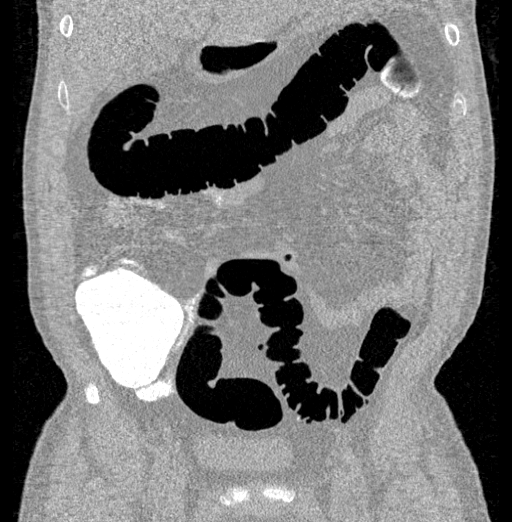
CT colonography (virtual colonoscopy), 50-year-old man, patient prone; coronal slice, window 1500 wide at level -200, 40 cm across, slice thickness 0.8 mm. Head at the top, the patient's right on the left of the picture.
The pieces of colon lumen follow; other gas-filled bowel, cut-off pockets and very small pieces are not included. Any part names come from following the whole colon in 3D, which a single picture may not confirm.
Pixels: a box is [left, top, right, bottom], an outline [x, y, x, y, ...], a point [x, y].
The open lumen of the colon shows in 7 places.
1. Cecum, on the patient's right: [76, 266, 182, 386]; 6.8 cm wide; filled with fluid, contrast-tagged, about 700 HU.
2. Transverse colon, across the midline: outline [375, 23, 412, 62, 419, 77, 414, 94, 401, 95, 383, 82, 388, 61, 374, 70, 368, 44, 363, 75, 353, 77, 349, 89, 338, 85, 347, 97, 343, 111, 330, 120, 320, 114, 323, 130, 298, 143, 291, 138, 287, 149, 273, 162, 259, 163, 250, 178, 234, 177, 230, 187, 206, 180, 198, 190, 164, 189, 159, 198, 143, 198, 139, 191, 135, 196, 114, 192, 90, 168, 92, 128, 103, 107, 125, 90, 146, 85, 158, 99, 144, 98, 155, 105, 151, 120, 127, 132, 124, 151, 136, 140, 148, 146, 151, 136, 171, 139, 178, 130, 240, 125, 245, 133, 251, 118, 261, 121, 267, 137, 266, 119, 277, 117, 272, 105, 303, 64, 315, 53, 321, 56, 319, 48, 345, 27]; 4.3 cm wide; gas-filled; some tagged residue lies along the wall.
3. Sigmoid colon, on the patient's right: outline [202, 327, 210, 329, 202, 334, 220, 341, 220, 363, 215, 377, 206, 381, 207, 386, 213, 389, 220, 379, 237, 378, 266, 385, 280, 405, 281, 418, 274, 425, 244, 429, 234, 420, 213, 421, 198, 415, 183, 400, 176, 384, 178, 365, 188, 342]; 3.7 cm wide; gas-filled, no fluid.
4. Sigmoid colon, on the patient's right: outline [210, 279, 214, 279, 216, 281, 219, 290, 223, 294, 222, 297, 214, 294, 213, 295, 213, 297, 221, 307, 218, 315, 216, 313, 214, 315, 214, 318, 208, 318, 201, 316, 199, 314, 200, 306, 198, 301, 201, 302, 204, 295, 208, 293, 206, 286]; 1.5 cm wide; no fluid.
5. Sigmoid colon, near the midline: outline [250, 259, 274, 261, 294, 279, 295, 291, 282, 299, 295, 299, 302, 311, 294, 327, 302, 334, 291, 346, 298, 357, 291, 362, 307, 365, 304, 381, 316, 383, 317, 394, 324, 388, 335, 393, 335, 418, 328, 403, 325, 418, 309, 422, 298, 413, 300, 401, 289, 405, 290, 392, 283, 393, 286, 384, 276, 377, 285, 362, 267, 356, 267, 343, 281, 328, 261, 320, 264, 304, 254, 299, 256, 282, 247, 293, 234, 295, 217, 279, 222, 264]; 2.5 cm wide; no fluid.
6. Sigmoid colon, on the patient's left: outline [348, 386, 356, 395, 361, 398, 362, 403, 359, 406, 355, 404, 355, 410, 353, 413, 346, 421, 343, 422, 342, 418, 345, 414, 345, 410, 342, 392, 346, 390]; 1.2 cm wide; no fluid.
7. Sigmoid colon, on the patient's left: outline [382, 308, 389, 308, 407, 320, 409, 327, 404, 336, 393, 339, 396, 344, 385, 363, 372, 366, 378, 378, 371, 392, 364, 394, 351, 379, 352, 369, 356, 361, 364, 360, 360, 356, 361, 347, 371, 329, 375, 314]; 2.4 cm wide; no fluid.